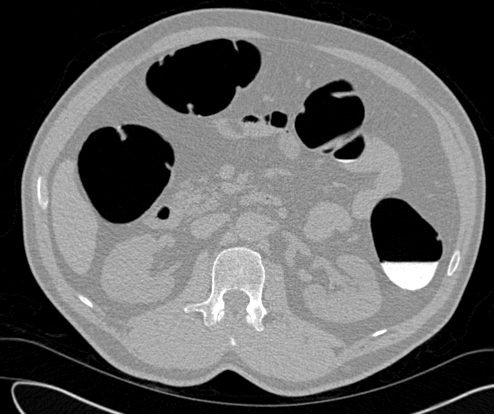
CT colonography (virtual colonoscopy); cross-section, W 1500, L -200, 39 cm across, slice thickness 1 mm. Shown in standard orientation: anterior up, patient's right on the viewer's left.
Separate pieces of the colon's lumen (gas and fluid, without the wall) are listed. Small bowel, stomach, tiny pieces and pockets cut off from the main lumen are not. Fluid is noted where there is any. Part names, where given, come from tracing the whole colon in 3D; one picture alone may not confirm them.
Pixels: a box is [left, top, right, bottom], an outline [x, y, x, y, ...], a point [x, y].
Position: supine (lying on the back), as the fluid layers on the back side.
Level: about 9 cm above the iliac crests. The open lumen of the colon shows in 5 places.
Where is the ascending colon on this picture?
On the patient's right, [78, 125, 173, 222], 5.9 cm wide.
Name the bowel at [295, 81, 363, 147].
Transverse colon, 3.3 cm wide.
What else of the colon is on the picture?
Transverse colon, on the patient's right, [146, 39, 259, 115], 4.9 cm wide.
Transverse colon near the splenic flexure, on the patient's left, outline [357, 137, 361, 137, 363, 147, 356, 157, 356, 160, 347, 163, 338, 161, 334, 154, 335, 152, 348, 143, 352, 142], 1.4 cm wide, 10% of it is fluid, tagged bright, near 430 HU, up to 4 mm deep, fluid at [340, 159, 353, 163].
Descending colon, on the patient's left, [371, 198, 441, 289], 4.7 cm wide, fluid fills about 25%, tagged (760 HU), up to 23 mm deep, fluid at [381, 260, 437, 289].